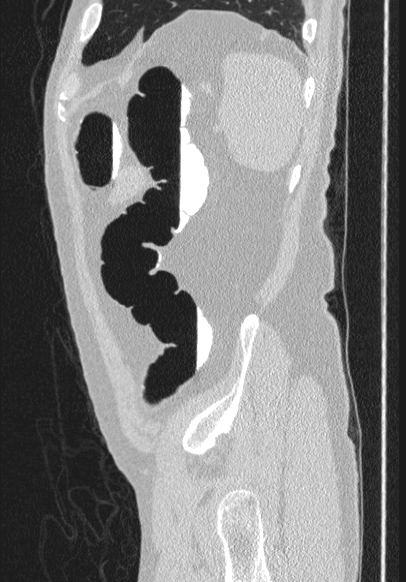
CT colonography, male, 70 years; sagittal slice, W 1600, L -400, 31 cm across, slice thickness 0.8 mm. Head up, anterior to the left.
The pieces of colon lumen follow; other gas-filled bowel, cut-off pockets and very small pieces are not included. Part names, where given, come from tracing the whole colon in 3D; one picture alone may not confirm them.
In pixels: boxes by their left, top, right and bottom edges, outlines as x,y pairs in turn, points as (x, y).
Patient supine (lying on the back): fluid settles along the posterior wall.
The plane lies 12 cm left of the midline. The open lumen of the colon shows in 2 places.
Transverse colon at (l=76, t=113, r=121, b=185): 3.3 cm wide, fluid fills about 15%, tagged (870 HU), up to 9 mm deep, fluid at (l=110, t=122, r=121, b=179). Descending colon near the sigmoid colon at outline (155,67,168,69,190,94,183,127,202,156,208,184,202,204,179,232,171,225,165,244,140,245,156,252,147,273,174,277,173,294,183,290,190,296,211,328,212,342,204,362,174,392,150,402,145,396,149,368,177,344,162,341,150,323,138,322,133,305,109,294,101,241,111,222,132,205,144,205,149,189,160,191,158,184,168,182,153,178,154,166,140,161,129,140,129,102,135,95,145,97,139,82): 4.3 cm wide, 15% of it is fluid, contrast-tagged, about 1090 HU, fluid at (l=173, t=84, r=208, b=232) and (l=195, t=308, r=212, b=368).